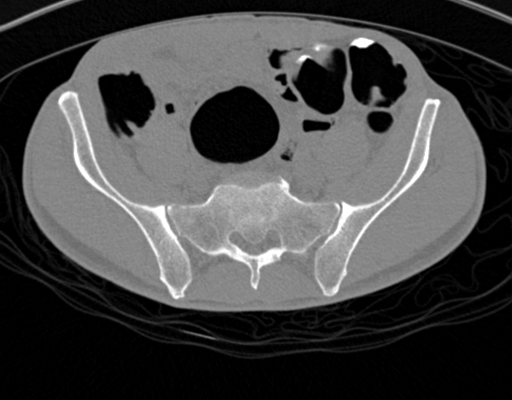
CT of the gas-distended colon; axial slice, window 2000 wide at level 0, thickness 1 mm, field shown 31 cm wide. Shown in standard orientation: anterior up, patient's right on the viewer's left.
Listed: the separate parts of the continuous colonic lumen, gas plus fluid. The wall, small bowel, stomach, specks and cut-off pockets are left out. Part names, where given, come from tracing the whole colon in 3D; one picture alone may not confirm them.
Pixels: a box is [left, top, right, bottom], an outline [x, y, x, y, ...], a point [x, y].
The fluid lies against the front wall of the bowel, so the patient is prone (face down).
Height: about 5 cm below the iliac crests. Colon lumen: 5 pieces.
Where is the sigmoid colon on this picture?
Near the midline, [191, 87, 278, 162], 4.4 cm wide, filled with gas; on the patient's left, [294, 50, 345, 113], 2.4 cm wide, almost all gas; on the patient's left, outline [359, 38, 368, 39, 373, 44, 381, 46, 389, 55, 391, 64, 394, 67, 400, 65, 404, 70, 404, 89, 388, 106, 377, 105, 385, 101, 386, 97, 376, 84, 369, 88, 366, 103, 358, 100, 353, 92, 353, 71, 349, 51, 354, 46, 352, 42], 2.4 cm wide, 5% of it is fluid, tagged bright, near 1250 HU, up to 7 mm deep, fluid at [352, 38, 372, 48].
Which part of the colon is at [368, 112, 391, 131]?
Junction of the sigmoid and descending colon, 1.2 cm wide, gas only.
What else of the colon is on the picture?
Cecum, on the patient's right, [99, 60, 153, 134], 2.7 cm wide, 15% of it is fluid, untagged (60 HU), up to 10 mm deep, fluid at [99, 60, 140, 76].